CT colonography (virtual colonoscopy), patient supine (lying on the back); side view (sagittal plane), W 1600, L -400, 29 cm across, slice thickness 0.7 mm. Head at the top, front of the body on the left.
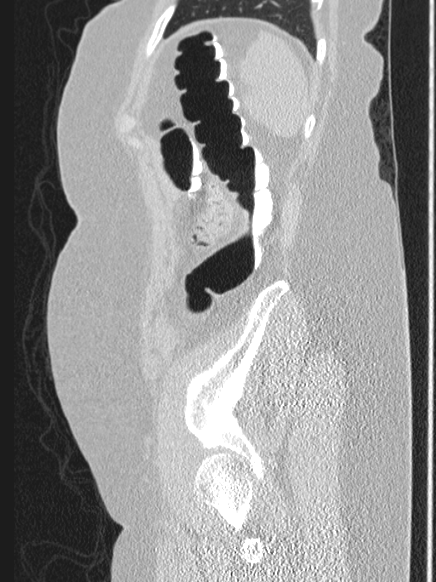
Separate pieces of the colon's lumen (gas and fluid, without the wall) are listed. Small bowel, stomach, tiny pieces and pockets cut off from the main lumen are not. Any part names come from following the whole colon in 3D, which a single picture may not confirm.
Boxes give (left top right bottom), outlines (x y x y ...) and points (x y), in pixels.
The plane lies 11 cm left of the midline. 3 separate pieces of colon lumen.
1. Transverse colon: (161 129 201 191); 2.2 cm wide; fluid fills about 20%, tagged bright, near 1020 HU, up to 9 mm deep, fluid at (188 142 201 189).
2. Descending colon running into the left colic (splenic) flexure: outline (201 33 214 36 220 46 225 77 214 80 227 82 230 111 245 122 243 129 248 141 238 146 257 149 268 169 265 187 272 202 270 221 256 235 254 213 246 204 244 208 240 193 229 188 230 179 223 180 204 158 206 143 198 141 195 134 195 126 201 120 192 121 184 114 181 97 187 89 178 88 175 79 180 74 175 62 183 54 178 47 181 41); 2.8 cm wide; about 20% fluid, tagged bright, near 1250 HU, up to 14 mm deep, fluid at (212 36 225 78), (238 116 248 144) and (252 148 272 235).
3. Descending colon near the sigmoid colon: outline (249 236 251 245 254 246 256 240 260 251 258 265 252 268 245 279 230 289 217 292 205 286 203 290 210 297 209 305 194 311 189 306 187 275 220 250); 2.5 cm wide; about 5% fluid, contrast-tagged, about 990 HU, up to 5 mm deep, fluid at (253 240 260 267).